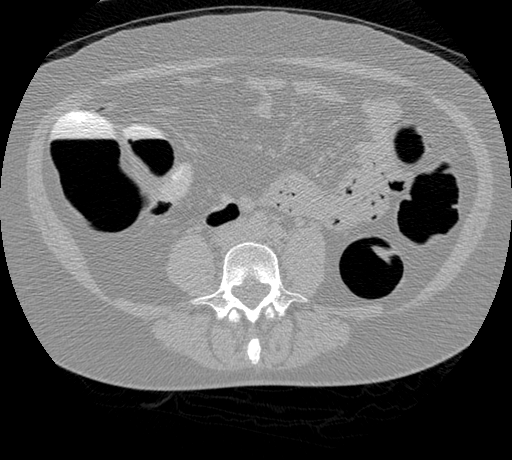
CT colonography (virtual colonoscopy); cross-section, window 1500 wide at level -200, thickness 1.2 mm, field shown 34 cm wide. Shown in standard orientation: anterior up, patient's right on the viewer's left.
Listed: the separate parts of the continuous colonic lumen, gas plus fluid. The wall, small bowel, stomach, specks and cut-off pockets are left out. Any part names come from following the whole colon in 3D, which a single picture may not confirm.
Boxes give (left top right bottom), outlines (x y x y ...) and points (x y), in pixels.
The fluid lies against the front wall of the bowel, so the patient is prone.
The slice lies about 2 cm above the top of the iliac crests. The open lumen of the colon shows in 5 places.
| Part | Side | Place | Width | Content |
| --- | --- | --- | --- | --- |
| stretch from the ascending colon to the cecum | on the patient's right | (50 110 141 231) | 4.3 cm | fluid fills about 20%, tagged (390 HU), up to 22 mm deep, fluid at (50 110 117 142) |
| cecum | on the patient's right | outline (132 124 152 126 166 138 173 158 170 167 162 174 151 170 151 167 134 151 127 138 127 127) | 2.1 cm | 35% of it is fluid, contrast-tagged, about 300 HU, up to 12 mm deep, fluid at (127 124 166 141) |
| descending colon | on the patient's left | (340 238 402 298) | 2.8 cm | gas-filled, no fluid |
| descending colon | on the patient's left | (395 129 423 162) | 1.6 cm | no fluid |
| transverse colon | on the patient's left | (398 165 457 242) | 2.8 cm | gas-filled, no fluid |